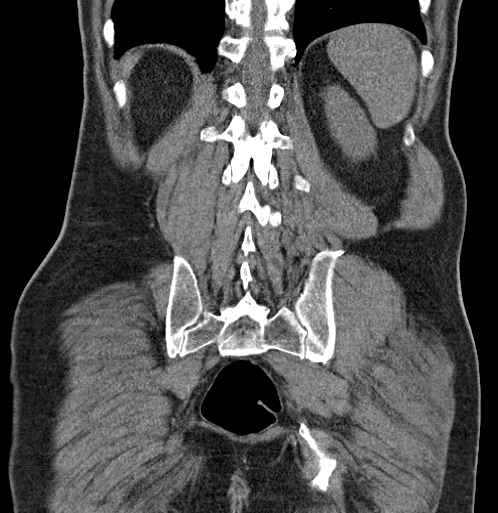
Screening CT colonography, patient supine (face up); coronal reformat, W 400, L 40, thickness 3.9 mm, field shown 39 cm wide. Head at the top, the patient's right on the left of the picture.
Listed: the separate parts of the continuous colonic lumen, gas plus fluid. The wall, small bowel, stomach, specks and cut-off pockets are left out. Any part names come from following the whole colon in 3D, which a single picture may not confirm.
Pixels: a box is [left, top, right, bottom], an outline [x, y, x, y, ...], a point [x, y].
One piece of colon lumen.
1. Rectum: [203, 362, 279, 432]; 3.8 cm wide; gas only.